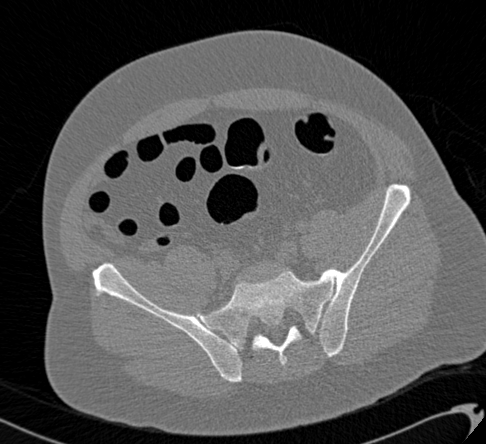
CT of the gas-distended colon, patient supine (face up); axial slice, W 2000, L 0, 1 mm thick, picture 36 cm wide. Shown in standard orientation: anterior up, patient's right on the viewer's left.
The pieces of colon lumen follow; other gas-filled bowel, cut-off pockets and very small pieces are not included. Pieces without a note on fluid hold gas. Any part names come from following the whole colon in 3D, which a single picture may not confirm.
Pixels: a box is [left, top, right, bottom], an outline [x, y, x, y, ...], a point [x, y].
Level: about 5 cm below the iliac crests. 3 separate pieces of colon lumen.
Sigmoid colon, near the midline, at [207, 175, 257, 223]: 3.0 cm wide. Sigmoid colon, near the midline, at [225, 118, 263, 165]: 2.5 cm wide, gas, with bright residue at its wall. Junction of the sigmoid and descending colon, on the patient's left, at [295, 113, 334, 152]: 1.8 cm wide.